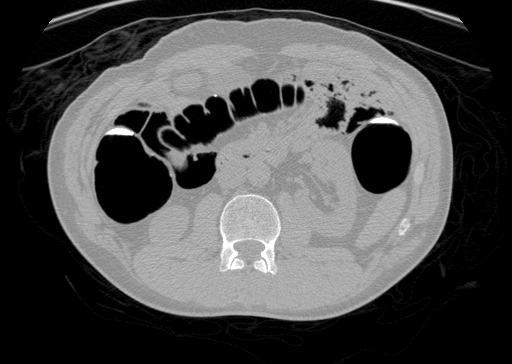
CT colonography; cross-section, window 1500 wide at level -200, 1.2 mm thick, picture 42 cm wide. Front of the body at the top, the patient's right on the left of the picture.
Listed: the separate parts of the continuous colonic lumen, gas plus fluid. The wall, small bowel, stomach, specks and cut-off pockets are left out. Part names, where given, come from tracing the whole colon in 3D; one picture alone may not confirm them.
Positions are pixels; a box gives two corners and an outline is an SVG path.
The fluid lies against the anterior wall of the bowel, so the patient is prone.
Level: about 8 cm above the top of the iliac crests. Colon lumen: 5 pieces.
1. Ascending colon near the right colic (hepatic) flexure, on the patient's right: x1=95 y1=129 x2=171 y2=222; 5.5 cm wide; a little fluid, tagged bright, near 1120 HU, up to 7 mm deep, fluid at x1=107 y1=129 x2=132 y2=136.
2. Transverse colon running into the right colic (hepatic) flexure, on the patient's right: outline M211 97L224 101L232 121L228 127L218 131L209 141L192 142L181 148L164 140L163 132L167 130L185 141V135L175 126V118L179 115L189 124L190 120L183 111L191 105H199L205 115L210 114L206 103Z; 2.2 cm wide; no fluid.
3. Transverse colon, near the midline: x1=230 y1=80 x2=279 y2=117; 2.1 cm wide; no fluid.
4. Transverse colon, on the patient's left: x1=282 y1=86 x2=293 y2=104; 0.9 cm wide; no fluid.
5. Descending colon, on the patient's left: x1=352 y1=117 x2=410 y2=192; 4.8 cm wide; about 5% fluid, tagged (870 HU), up to 8 mm deep, fluid at x1=372 y1=117 x2=397 y2=126.